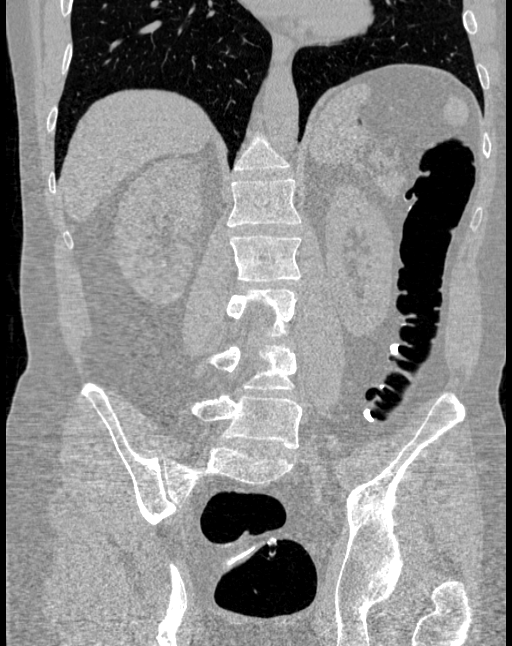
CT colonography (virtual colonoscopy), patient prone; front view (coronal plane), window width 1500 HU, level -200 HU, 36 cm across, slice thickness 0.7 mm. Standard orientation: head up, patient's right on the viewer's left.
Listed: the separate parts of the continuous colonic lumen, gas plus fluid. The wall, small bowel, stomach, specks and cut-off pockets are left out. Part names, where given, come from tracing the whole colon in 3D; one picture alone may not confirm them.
Pixels: a box is [left, top, right, bottom], an outline [x, y, x, y, ...], a point [x, y].
The open lumen of the colon shows in 4 places.
| Part | Side | Place | Width | Content |
| --- | --- | --- | --- | --- |
| colonic loop | near the midline | [201, 491, 285, 542] | 3.1 cm | no fluid |
| rectum | across the midline | [215, 540, 316, 617] | 4.7 cm | gas, with bright residue at its wall |
| colonic loop | on the patient's left | outline [392, 374, 403, 376, 408, 383, 404, 384, 404, 387, 401, 389, 401, 391, 397, 393, 400, 399, 395, 403, 395, 405, 393, 405, 386, 411, 381, 409, 376, 403, 377, 401, 380, 404, 385, 402, 378, 394, 375, 394, 370, 399, 367, 399, 366, 392, 369, 389, 374, 388, 383, 393, 383, 389, 386, 388, 392, 392, 397, 393, 398, 392, 390, 384, 385, 382, 387, 380, 387, 377] | 1.0 cm | gas-filled, no fluid |
| colonic loop | on the patient's left | outline [448, 141, 457, 141, 471, 152, 474, 179, 457, 224, 448, 230, 450, 238, 437, 288, 441, 301, 432, 308, 438, 310, 434, 335, 428, 341, 425, 358, 409, 370, 397, 362, 412, 361, 398, 347, 414, 346, 401, 337, 400, 331, 403, 326, 413, 328, 416, 324, 406, 320, 418, 317, 413, 312, 404, 314, 397, 307, 399, 295, 408, 293, 399, 289, 398, 280, 399, 270, 405, 267, 400, 254, 403, 226, 418, 197, 412, 192, 408, 199, 406, 194, 418, 178, 427, 178, 431, 173, 420, 169, 425, 153] | 3.3 cm | gas, with bright residue at its wall |